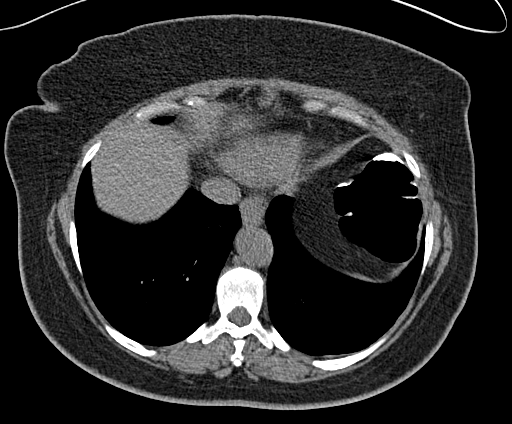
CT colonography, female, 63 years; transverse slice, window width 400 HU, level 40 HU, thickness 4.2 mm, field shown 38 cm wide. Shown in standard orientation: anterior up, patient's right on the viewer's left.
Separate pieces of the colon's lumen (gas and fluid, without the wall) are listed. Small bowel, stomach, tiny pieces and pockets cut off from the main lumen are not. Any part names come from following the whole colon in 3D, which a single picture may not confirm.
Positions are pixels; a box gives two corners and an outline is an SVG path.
Position: prone (face down), as the fluid layers on the anterior side.
Level: about 19 cm above the iliac crests. The open lumen of the colon shows in one place.
| Part | Side | Place | Width | Content |
| --- | --- | --- | --- | --- |
| descending colon running into the splenic flexure | on the patient's left | x1=335 y1=153 x2=421 y2=260 | 4.4 cm | under 5% fluid, tagged (970 HU), up to 10 mm deep, fluid at x1=374 y1=153 x2=403 y2=165 |
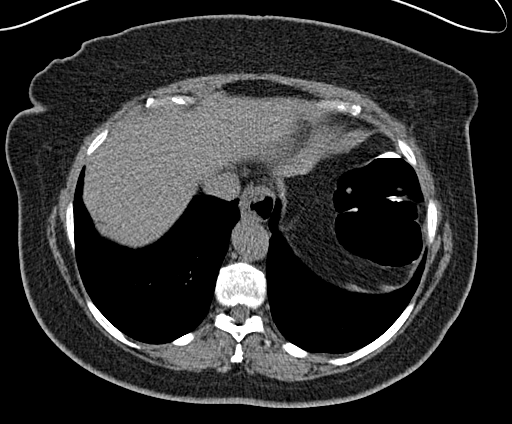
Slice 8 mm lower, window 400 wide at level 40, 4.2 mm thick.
One piece of colon lumen.
| Part | Side | Place | Width | Content |
| --- | --- | --- | --- | --- |
| descending colon running into the splenic flexure | on the patient's left | x1=334 y1=153 x2=420 y2=265 | 4.4 cm | a little fluid, tagged bright, near 860 HU, up to 5 mm deep, fluid at x1=378 y1=153 x2=399 y2=159 |
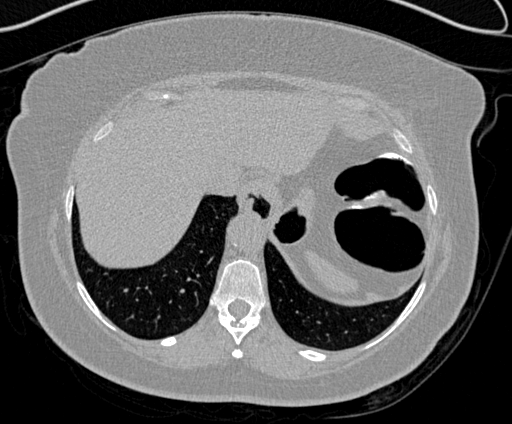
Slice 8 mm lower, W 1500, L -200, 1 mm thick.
Colon lumen: 2 pieces.
| Part | Side | Place | Width | Content |
| --- | --- | --- | --- | --- |
| splenic flexure | on the patient's left | outline M385 153L397 154L409 162L413 171L409 168L408 171L414 175L424 198L419 209L411 208L382 188L356 199L347 194L341 195L336 190L335 182L341 173L354 166L367 164Z | 2.8 cm | fluid fills about 5%, tagged (670 HU), up to 8 mm deep, fluid at x1=378 y1=153 x2=407 y2=162 |
| descending colon near the splenic flexure | on the patient's left | x1=335 y1=207 x2=424 y2=271 | 4.1 cm | gas, with bright residue at its wall |